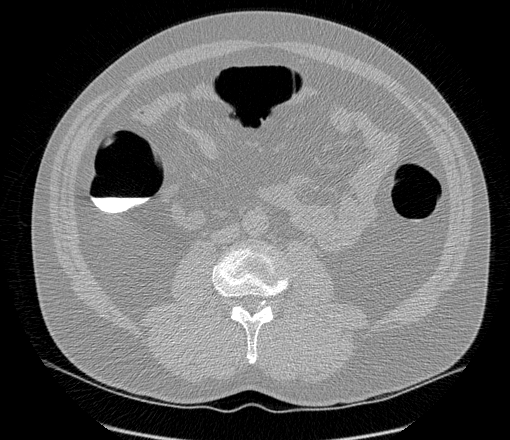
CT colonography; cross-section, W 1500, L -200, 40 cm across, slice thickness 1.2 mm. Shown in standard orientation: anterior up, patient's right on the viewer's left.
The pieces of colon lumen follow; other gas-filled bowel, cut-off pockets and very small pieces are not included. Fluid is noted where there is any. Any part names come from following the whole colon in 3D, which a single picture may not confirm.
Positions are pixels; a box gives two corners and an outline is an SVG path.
Position: supine (face up), as the fluid layers on the posterior side.
Height: about 5 cm above the iliac crests. Colon lumen: 3 pieces.
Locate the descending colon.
On the patient's left, x1=392 y1=164 x2=440 y2=218, 3.3 cm wide.
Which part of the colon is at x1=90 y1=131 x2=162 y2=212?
Ascending colon, 4.7 cm wide, about 15% fluid, contrast-tagged, about 1450 HU, up to 14 mm deep, fluid at x1=93 y1=195 x2=148 y2=212.
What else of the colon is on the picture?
Transverse colon, near the midline, x1=215 y1=66 x2=292 y2=127, 3.7 cm wide.